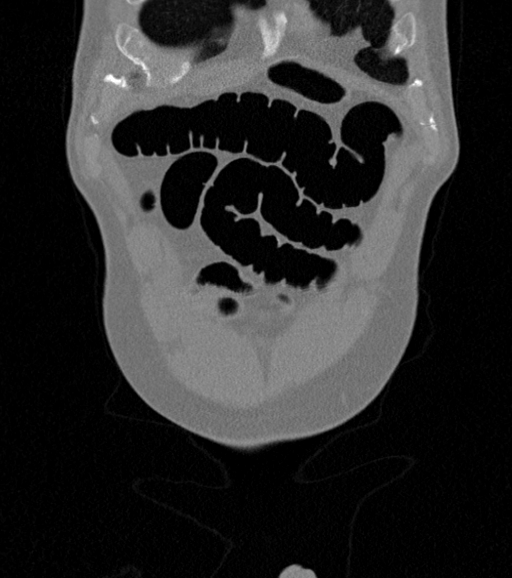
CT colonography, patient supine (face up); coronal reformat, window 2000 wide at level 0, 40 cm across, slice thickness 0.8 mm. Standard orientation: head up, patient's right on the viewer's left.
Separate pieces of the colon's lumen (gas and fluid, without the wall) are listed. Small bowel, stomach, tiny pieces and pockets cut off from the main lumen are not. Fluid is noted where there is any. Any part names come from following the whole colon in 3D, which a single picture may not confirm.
In pixels: boxes by their left, top, right and bottom edges, outlines as x,y pairs in turn, points as (x, y).
2 separate pieces of colon lumen.
Transverse colon near the hepatic flexure, across the midline, at outline (246,92,266,96,268,108,273,100,288,102,294,119,303,110,324,121,327,142,335,146,327,160,332,169,341,148,365,162,342,139,349,111,365,102,388,108,400,130,381,142,383,172,376,191,357,205,317,203,299,186,297,171,283,165,284,150,266,161,247,152,246,138,239,152,220,149,218,136,213,148,204,146,202,133,195,147,190,129,189,147,178,153,171,153,168,142,163,155,146,155,137,142,135,155,114,146,114,129,135,113,191,109,225,93,234,93,239,102): 3.7 cm wide. Sigmoid colon, across the midline, at outline (241,158,286,174,297,192,296,207,307,200,317,215,329,213,333,224,347,219,357,226,359,236,351,243,310,247,264,218,261,191,250,212,223,207,235,214,235,222,256,221,259,235,273,236,277,248,289,244,332,261,328,279,318,283,315,276,303,286,285,277,267,281,263,270,242,264,208,236,201,223,207,191): 3.4 cm wide.